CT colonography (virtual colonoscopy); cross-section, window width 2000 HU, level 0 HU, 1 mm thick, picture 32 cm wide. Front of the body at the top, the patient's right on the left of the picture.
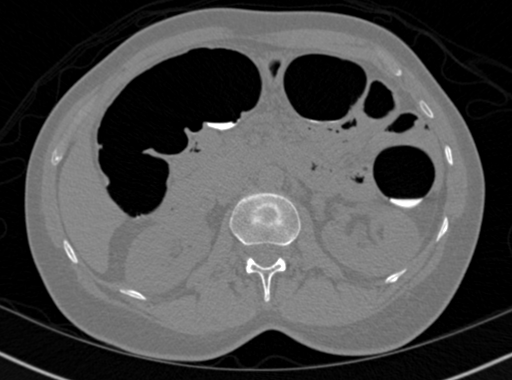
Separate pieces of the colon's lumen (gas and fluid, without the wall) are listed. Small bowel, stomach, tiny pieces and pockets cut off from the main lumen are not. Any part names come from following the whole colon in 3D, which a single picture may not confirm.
In pixels: boxes by their left, top, right and bottom edges, outlines as x,y pairs in turn, points as (x, y).
The fluid lies against the posterior wall of the bowel, so the patient is supine (lying on the back).
The slice lies about 10 cm above the iliac crests. 3 separate pieces of colon lumen.
Stretch from the transverse colon to the ascending colon, on the patient's right, at outline (200,48,231,50,248,58,260,80,257,100,251,108,240,111,232,127,214,128,205,120,195,131,185,126,182,130,187,142,178,152,143,149,142,154,167,164,165,190,159,203,144,216,130,215,110,195,110,179,99,161,103,144,98,142,98,131,103,117,133,79,163,61): 4.6 cm wide, under 5% fluid, tagged bright, near 1170 HU, up to 6 mm deep, fluid at (l=206, t=121, r=235, b=129). Transverse colon, on the patient's left, at (l=284, t=55, r=365, b=123): 4.1 cm wide, filled with gas. Descending colon, on the patient's left, at (l=374, t=146, r=433, b=207): 3.5 cm wide, 10% of it is fluid, tagged (940 HU), up to 7 mm deep, fluid at (l=389, t=197, r=421, b=207).